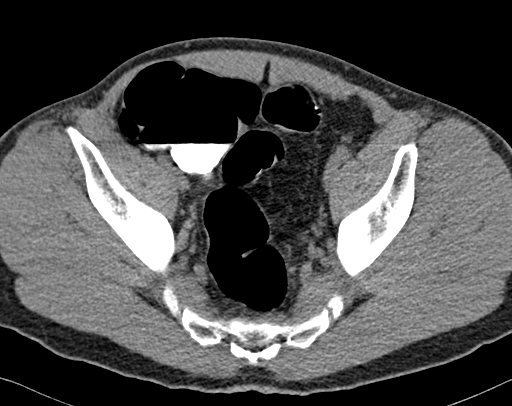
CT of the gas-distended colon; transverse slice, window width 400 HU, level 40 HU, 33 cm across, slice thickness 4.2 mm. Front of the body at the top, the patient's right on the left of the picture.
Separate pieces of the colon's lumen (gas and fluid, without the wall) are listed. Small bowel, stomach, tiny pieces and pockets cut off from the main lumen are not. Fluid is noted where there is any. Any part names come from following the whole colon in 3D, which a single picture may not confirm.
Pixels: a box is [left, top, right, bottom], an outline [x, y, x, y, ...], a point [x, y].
Position: supine (face up), as the fluid layers on the posterior side.
Height: about 10 cm below the iliac crests. The open lumen of the colon shows in 5 places.
Upper cecum or lowest ascending colon, on the patient's right, at [121, 112, 136, 134]: 0.7 cm wide. Cecum, on the patient's right, at outline [164, 63, 182, 69, 177, 81, 185, 86, 191, 81, 188, 72, 199, 70, 222, 81, 242, 82, 258, 92, 256, 110, 248, 121, 236, 110, 233, 112, 235, 135, 225, 142, 220, 157, 208, 171, 183, 170, 169, 149, 147, 147, 142, 137, 148, 126, 140, 123, 127, 105, 126, 91, 139, 74]: 4.8 cm wide, 15% of it is fluid, tagged (1000 HU), up to 20 mm deep, fluid at [145, 142, 225, 172]. Upper rectum or lowest sigmoid colon, near the midline, at [205, 191, 284, 307]: 3.4 cm wide. Sigmoid colon, near the midline, at outline [249, 132, 274, 136, 280, 142, 281, 150, 273, 144, 269, 165, 260, 165, 258, 170, 249, 178, 242, 180, 229, 178, 225, 173, 224, 161, 237, 143]: 2.2 cm wide. Sigmoid colon, near the midline, at outline [281, 89, 296, 92, 302, 96, 300, 111, 302, 114, 311, 114, 316, 119, 312, 126, 307, 129, 290, 127, 276, 119, 271, 120, 265, 116, 263, 111, 265, 101, 270, 95]: 2.0 cm wide.